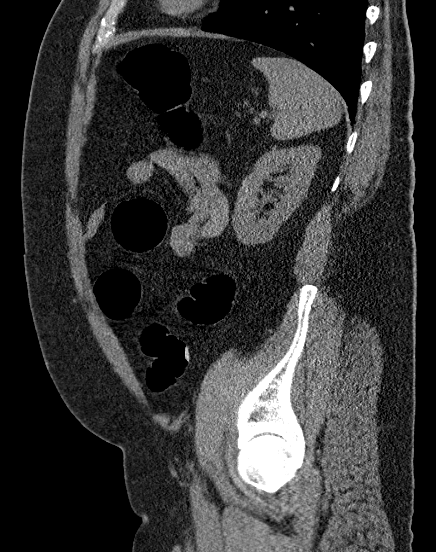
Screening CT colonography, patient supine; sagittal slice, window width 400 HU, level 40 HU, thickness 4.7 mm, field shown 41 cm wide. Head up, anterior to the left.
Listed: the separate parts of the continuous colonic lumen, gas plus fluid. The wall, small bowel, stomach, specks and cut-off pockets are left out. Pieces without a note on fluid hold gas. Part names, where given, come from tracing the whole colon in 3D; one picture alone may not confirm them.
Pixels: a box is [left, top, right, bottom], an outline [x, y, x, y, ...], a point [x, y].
The plane lies 9 cm left of the midline. Colon lumen: 6 pieces.
| Part | Place | Width |
| --- | --- | --- |
| sigmoid colon | [94, 270, 139, 318] | 3.8 cm |
| sigmoid colon | [112, 200, 165, 249] | 4.6 cm |
| descending colon running into the splenic flexure | [123, 46, 189, 112] | 4.7 cm |
| sigmoid colon | outline [151, 328, 161, 328, 166, 338, 174, 337, 176, 342, 180, 341, 183, 344, 182, 355, 186, 363, 180, 367, 182, 372, 173, 375, 173, 381, 164, 384, 161, 389, 155, 389, 149, 384, 150, 376, 148, 374, 150, 370, 155, 369, 153, 363, 158, 363, 160, 356, 148, 354, 142, 349, 144, 345, 142, 337] | 2.2 cm |
| descending colon | outline [176, 110, 181, 110, 181, 112, 188, 117, 191, 114, 189, 117, 193, 122, 193, 126, 195, 127, 196, 138, 189, 145, 187, 142, 183, 143, 178, 139, 174, 139, 170, 134, 173, 130, 171, 129, 167, 131, 162, 126, 164, 121, 161, 120, 161, 117, 166, 113] | 2.0 cm |
| junction of the sigmoid and descending colon | [183, 278, 232, 322] | 2.9 cm |